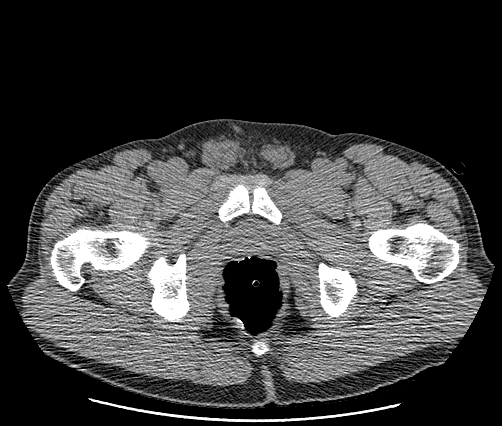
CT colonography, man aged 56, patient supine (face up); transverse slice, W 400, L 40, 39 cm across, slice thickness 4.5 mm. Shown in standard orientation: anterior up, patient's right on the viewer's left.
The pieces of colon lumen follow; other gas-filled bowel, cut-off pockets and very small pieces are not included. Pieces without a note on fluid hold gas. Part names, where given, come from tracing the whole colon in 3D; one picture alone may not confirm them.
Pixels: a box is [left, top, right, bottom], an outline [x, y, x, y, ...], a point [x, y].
Height: about 17 cm below the top of the iliac crests. One piece of colon lumen.
1. Rectum, near the midline: [225, 258, 277, 327]; 3.7 cm wide; gas-filled; some tagged residue lies along the wall.